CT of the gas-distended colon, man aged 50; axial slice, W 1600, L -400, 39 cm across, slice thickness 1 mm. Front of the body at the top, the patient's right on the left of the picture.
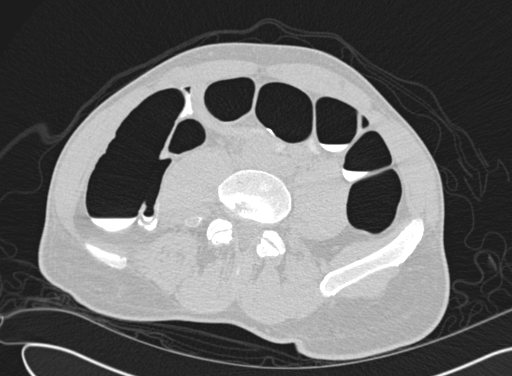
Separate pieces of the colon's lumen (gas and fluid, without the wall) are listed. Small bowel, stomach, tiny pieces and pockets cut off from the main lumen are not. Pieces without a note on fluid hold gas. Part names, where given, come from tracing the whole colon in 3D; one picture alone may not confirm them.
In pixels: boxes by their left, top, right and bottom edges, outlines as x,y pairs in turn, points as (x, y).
The fluid lies against the back wall of the bowel, so the patient is supine (face up).
Height: about 1 cm below the top of the iliac crests. The open lumen of the colon shows in 7 places.
Cecum near the ascending colon, on the patient's right, at outline (167,89,178,90,183,105,158,154,159,160,170,161,152,205,154,227,144,225,144,200,137,210,138,221,117,231,106,230,92,221,87,208,90,177,129,114,151,95): 4.8 cm wide, fluid fills about 10%, tagged bright, near 800 HU, up to 13 mm deep, fluid at (l=91, t=215, r=139, b=231) and (l=143, t=215, r=155, b=229). Cecum-ascending junction, on the patient's right, at (l=169, t=119, r=204, b=153): 2.1 cm wide. Sigmoid colon, near the midline, at (l=205, t=78, r=254, b=120): 3.1 cm wide. Sigmoid colon, near the midline, at (l=256, t=83, r=311, b=142): 3.6 cm wide. Sigmoid colon, on the patient's left, at (l=316, t=97, r=356, b=150): 3.0 cm wide, about 10% fluid, tagged (910 HU), up to 6 mm deep, fluid at (l=321, t=143, r=346, b=150). Sigmoid-descending junction, on the patient's left, at outline (370,131,376,132,382,139,390,156,390,163,366,170,364,174,354,179,347,179,343,173,346,155,354,144,365,133): 2.5 cm wide, about 10% fluid, contrast-tagged, about 810 HU, up to 9 mm deep, fluid at (l=343, t=168, r=365, b=179). Descending colon near the sigmoid colon, on the patient's left, at (l=347, t=170, r=400, b=232): 3.7 cm wide.